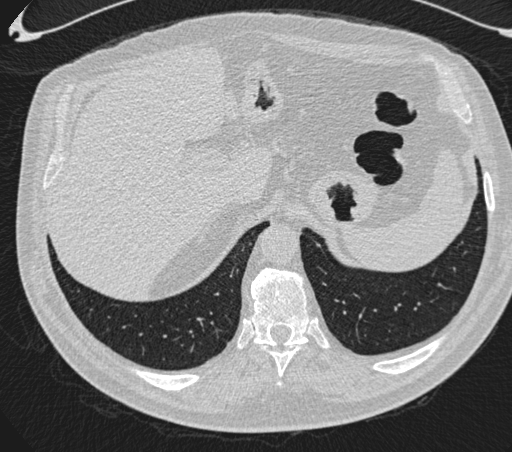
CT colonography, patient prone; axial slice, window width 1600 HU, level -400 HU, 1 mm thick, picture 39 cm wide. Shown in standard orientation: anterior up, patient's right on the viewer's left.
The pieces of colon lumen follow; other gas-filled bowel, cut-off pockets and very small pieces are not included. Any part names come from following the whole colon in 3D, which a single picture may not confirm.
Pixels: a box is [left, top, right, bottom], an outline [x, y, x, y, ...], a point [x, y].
Level: about 15 cm above the iliac crests. The open lumen of the colon shows in 2 places.
1. Colon, on the patient's left: [354, 131, 402, 184]; 2.5 cm wide; gas only.
2. Colon, on the patient's left: [376, 92, 415, 125]; 2.0 cm wide; gas-filled, no fluid.
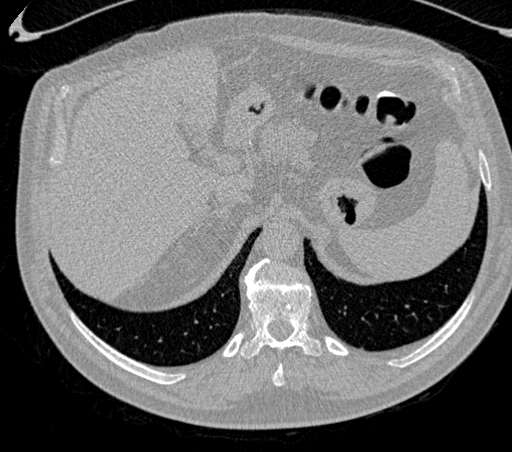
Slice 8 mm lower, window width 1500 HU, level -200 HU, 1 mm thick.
4 separate pieces of colon lumen.
1. Colon, on the patient's left: [320, 87, 339, 108]; 1.4 cm wide; filled with gas.
2. Colon, on the patient's left: [356, 97, 368, 112]; 0.7 cm wide; gas-filled, no fluid.
3. Colon, on the patient's left: [363, 146, 410, 187]; 2.5 cm wide; gas-filled, no fluid.
4. Colon, on the patient's left: outline [381, 92, 390, 92, 395, 94, 396, 97, 402, 101, 405, 107, 410, 104, 409, 102, 412, 103, 414, 105, 414, 113, 412, 116, 407, 121, 405, 119, 401, 123, 396, 123, 398, 119, 393, 114, 385, 113, 380, 120, 377, 117, 377, 106, 379, 102, 377, 95]; 1.6 cm wide; fluid fills about 15%, tagged (770 HU), up to 5 mm deep, fluid at [377, 92, 396, 98].
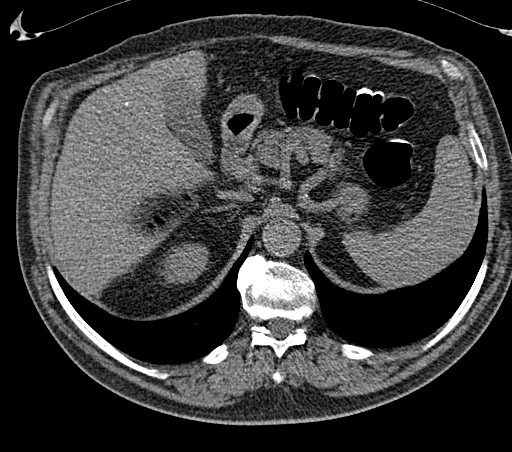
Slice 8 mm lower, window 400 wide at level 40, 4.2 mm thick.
The open lumen of the colon shows in 2 places.
1. Colon, on the patient's left: outline [296, 77, 301, 79, 300, 89, 308, 78, 318, 81, 314, 97, 319, 103, 323, 100, 323, 85, 333, 81, 342, 88, 340, 97, 347, 90, 354, 93, 350, 106, 352, 112, 361, 89, 382, 93, 378, 108, 388, 100, 402, 99, 412, 110, 391, 129, 384, 126, 386, 114, 379, 111, 376, 114, 378, 129, 372, 131, 368, 128, 365, 133, 357, 134, 351, 128, 353, 117, 350, 114, 347, 124, 339, 126, 333, 117, 328, 123, 319, 121, 317, 115, 321, 108, 316, 104, 307, 118, 301, 116, 299, 105, 294, 106, 295, 113, 288, 112, 283, 93]; 1.8 cm wide; a little fluid, tagged (680 HU), up to 7 mm deep, fluid at [357, 89, 380, 97].
2. Colon, on the patient's left: [365, 144, 410, 185]; 3.0 cm wide; gas-filled; some tagged residue lies along the wall.